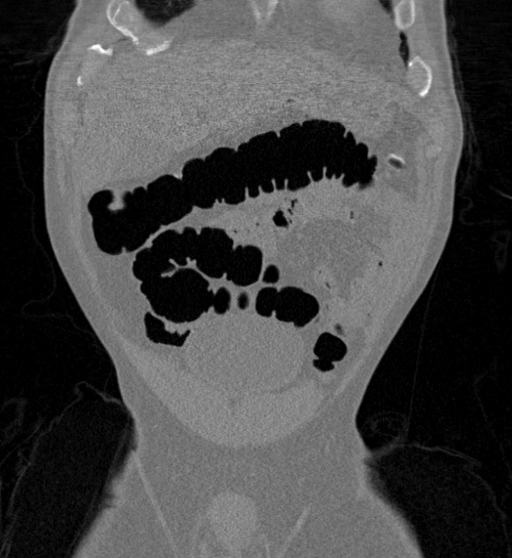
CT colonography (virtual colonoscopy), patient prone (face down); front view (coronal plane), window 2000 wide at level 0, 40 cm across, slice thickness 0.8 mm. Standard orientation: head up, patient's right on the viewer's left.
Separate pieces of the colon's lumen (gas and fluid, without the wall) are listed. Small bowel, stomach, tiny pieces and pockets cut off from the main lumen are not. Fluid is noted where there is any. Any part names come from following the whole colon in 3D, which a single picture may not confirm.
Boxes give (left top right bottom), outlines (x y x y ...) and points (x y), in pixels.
5 separate pieces of colon lumen.
1. Transverse colon, across the midline: outline (313 120 339 123 344 138 350 132 356 145 366 146 366 158 375 158 368 182 346 185 344 172 328 177 325 165 320 178 307 170 307 184 292 189 286 177 281 188 272 177 272 190 259 184 252 197 246 185 237 203 222 197 209 207 192 205 135 249 122 246 109 253 99 247 88 206 97 192 110 192 106 208 115 214 126 206 127 192 146 190 165 175 181 181 186 164 204 162 218 148 236 153 253 137 274 132 278 138 284 128); 3.7 cm wide.
2. Sigmoid colon, on the patient's right: outline (186 227 197 235 203 228 221 229 232 241 233 251 239 246 255 247 261 253 261 263 257 279 239 285 227 279 226 271 218 277 208 275 195 258 186 256 186 263 179 264 170 257 167 260 173 266 160 272 162 278 181 269 192 269 207 282 208 292 215 296 222 288 229 297 228 307 222 312 212 304 194 319 174 322 155 311 141 290 143 282 135 275 133 266 137 254 150 249 161 233 173 230 181 234); 3.7 cm wide.
3. Sigmoid colon, on the patient's left: (256 287 318 326); 2.6 cm wide.
4. Sigmoid colon, near the midline: (263 266 277 282); 1.1 cm wide.
5. Sigmoid colon, on the patient's left: (314 333 345 370); 2.0 cm wide.